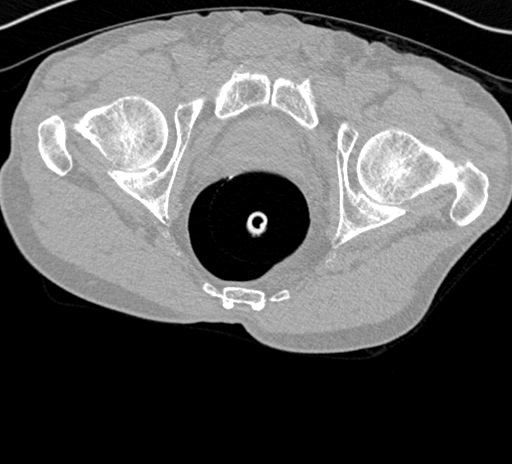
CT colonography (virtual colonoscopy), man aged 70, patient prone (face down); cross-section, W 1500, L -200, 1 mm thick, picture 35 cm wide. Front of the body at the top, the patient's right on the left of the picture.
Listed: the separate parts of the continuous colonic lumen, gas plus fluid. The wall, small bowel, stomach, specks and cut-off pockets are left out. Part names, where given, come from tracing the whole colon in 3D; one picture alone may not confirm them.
Boxes give (left top right bottom), outlines (x y x y ...) and points (x y), in pixels.
The slice lies about 15 cm below the top of the iliac crests. One piece of colon lumen.
| Part | Side | Place | Width | Content |
| --- | --- | --- | --- | --- |
| rectum near the sigmoid colon | across the midline | (189 172 309 280) (less an island that is not lumen, at outline (255 210 261 210 266 214 268 217 268 228 260 237 252 238 245 228 245 221 247 216 252 211)) | 3.9 cm | gas-filled, no fluid |